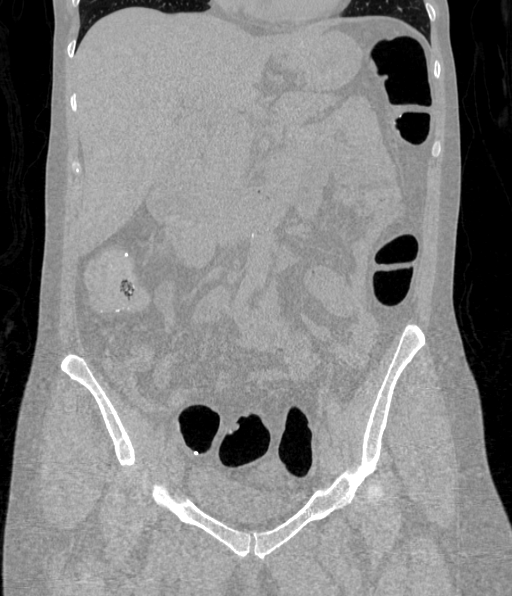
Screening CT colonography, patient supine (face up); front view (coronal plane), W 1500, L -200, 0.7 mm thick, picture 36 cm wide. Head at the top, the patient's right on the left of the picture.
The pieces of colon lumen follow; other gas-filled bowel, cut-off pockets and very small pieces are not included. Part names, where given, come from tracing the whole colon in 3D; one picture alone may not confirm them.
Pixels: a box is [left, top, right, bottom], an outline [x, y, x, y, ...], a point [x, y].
8 separate pieces of colon lumen.
1. Cecum, on the patient's right: outline [108, 250, 128, 254, 132, 265, 131, 274, 135, 280, 123, 282, 118, 287, 111, 287, 106, 291, 119, 297, 135, 296, 139, 291, 143, 291, 149, 300, 142, 310, 100, 312, 88, 304, 88, 299, 94, 292, 84, 284, 84, 268, 90, 259]; 2.5 cm wide; fluid-filled, almost no gas, untagged (70 HU).
2. Sigmoid colon, on the patient's right: [179, 406, 218, 452]; 2.5 cm wide; gas only.
3. Sigmoid colon, near the midline: [220, 415, 269, 465]; 2.4 cm wide; no fluid.
4. Sigmoid colon, on the patient's left: [279, 408, 311, 476]; 2.1 cm wide; no fluid.
5. Descending colon running into the splenic flexure, on the patient's left: [372, 36, 430, 105]; 3.0 cm wide; gas-filled, no fluid.
6. Descending colon, on the patient's left: [374, 267, 411, 304]; 2.2 cm wide; gas-filled, no fluid.
7. Descending colon, on the patient's left: [376, 235, 417, 263]; 1.8 cm wide; no fluid.
8. Descending colon, on the patient's left: [397, 113, 429, 143]; 2.0 cm wide; gas-filled, no fluid.